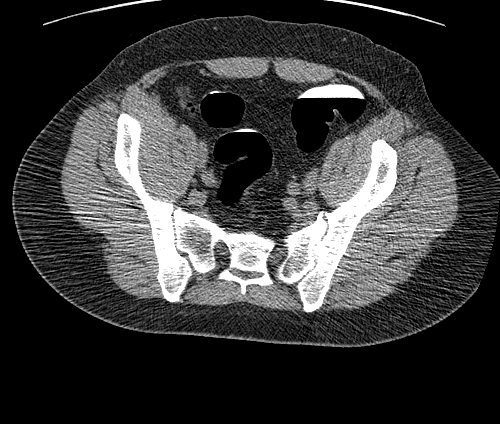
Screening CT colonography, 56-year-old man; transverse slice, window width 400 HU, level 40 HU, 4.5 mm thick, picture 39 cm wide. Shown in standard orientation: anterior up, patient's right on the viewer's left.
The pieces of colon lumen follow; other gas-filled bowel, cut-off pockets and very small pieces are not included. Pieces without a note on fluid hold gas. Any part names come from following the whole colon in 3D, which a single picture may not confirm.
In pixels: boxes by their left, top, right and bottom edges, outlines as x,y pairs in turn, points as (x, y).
The fluid lies against the front wall of the bowel, so the patient is prone (lying on the front).
The slice lies about 8 cm below the top of the iliac crests. Colon lumen: 3 pieces.
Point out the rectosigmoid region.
Near the midline, outline (234,133,259,134,267,143,270,160,262,173,247,181,232,199,227,199,221,194,226,184,227,174,251,158,247,153,240,153,226,160,216,155,216,145,219,140), 1.7 cm wide, gas-filled; some tagged residue lies along the wall.
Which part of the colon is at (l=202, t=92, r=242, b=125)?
Sigmoid colon, 2.5 cm wide.
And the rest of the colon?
Sigmoid colon, on the patient's left, outline (329,85,354,88,361,96,361,108,351,117,338,107,332,107,332,117,322,122,327,128,321,143,313,149,307,149,298,139,299,133,292,115,294,105,299,96,307,91), 2.6 cm wide, fluid fills about 25%, contrast-tagged, about 730 HU, up to 13 mm deep, fluid at (l=299, t=85, r=361, b=100).